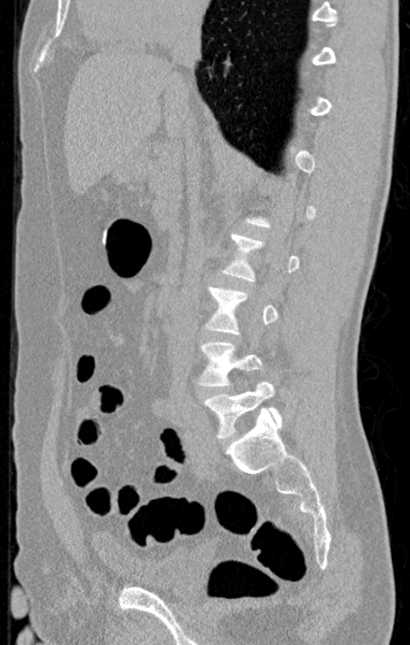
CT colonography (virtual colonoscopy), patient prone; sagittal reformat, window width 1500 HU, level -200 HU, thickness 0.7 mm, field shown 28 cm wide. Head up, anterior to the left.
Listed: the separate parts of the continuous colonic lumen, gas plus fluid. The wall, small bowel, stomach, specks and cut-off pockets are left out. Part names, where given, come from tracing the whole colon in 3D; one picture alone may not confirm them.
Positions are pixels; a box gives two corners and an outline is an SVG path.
The plane lies 2 cm right of the midline. Colon lumen: 5 pieces.
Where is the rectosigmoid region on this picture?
x1=215 y1=491 x2=256 y2=534, 2.5 cm wide, filled with gas; rectum near the sigmoid colon, outline M266 522L288 535L301 552L305 569L297 580H289L277 575L258 559L261 553L260 548L252 549L251 543L254 536Z, 2.5 cm wide, gas-filled, no fluid.
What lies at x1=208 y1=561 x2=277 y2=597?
Rectum, 2.5 cm wide, gas only.
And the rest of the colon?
Transverse colon, x1=106 y1=220 x2=150 y2=276, 3.0 cm wide, gas-filled; some tagged residue lies along the wall.
Sigmoid colon, x1=129 y1=497 x2=203 y2=545, 2.5 cm wide, gas-filled, no fluid.